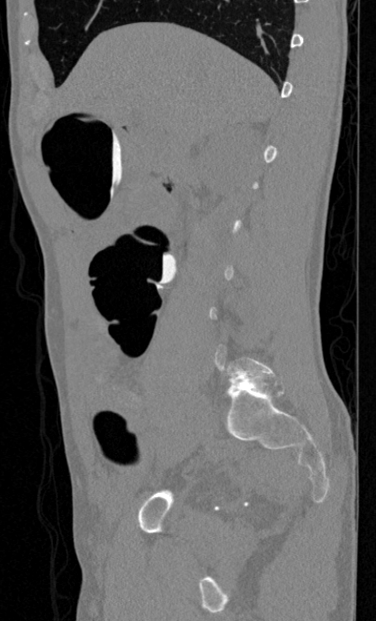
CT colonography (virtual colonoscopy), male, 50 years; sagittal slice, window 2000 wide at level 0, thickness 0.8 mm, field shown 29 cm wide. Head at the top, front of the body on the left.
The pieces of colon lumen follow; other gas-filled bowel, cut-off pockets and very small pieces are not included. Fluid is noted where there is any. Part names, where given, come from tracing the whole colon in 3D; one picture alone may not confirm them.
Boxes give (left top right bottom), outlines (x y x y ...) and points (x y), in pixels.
Position: supine, as the fluid layers on the back side.
The plane lies 4 cm right of the midline. Colon lumen: 3 pieces.
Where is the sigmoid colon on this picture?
(94 412 136 463), 2.4 cm wide.
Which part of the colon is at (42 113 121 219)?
Transverse colon running into the hepatic flexure, 5.5 cm wide, fluid fills about 10%, contrast-tagged, about 890 HU, up to 10 mm deep, fluid at (109 133 121 194).
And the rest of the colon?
Ascending colon near the cecum, outline (144 226 165 236 167 249 161 253 174 258 176 269 167 282 145 278 148 284 161 286 156 290 161 301 149 314 156 317 147 346 139 355 132 356 123 351 109 332 110 325 120 322 117 318 107 319 98 309 92 293 95 286 90 283 97 277 89 274 89 268 97 253 114 246 123 235 128 234 143 245 157 246 135 233), 4.1 cm wide, about 5% fluid, contrast-tagged, about 870 HU, up to 14 mm deep, fluid at (159 254 176 282).